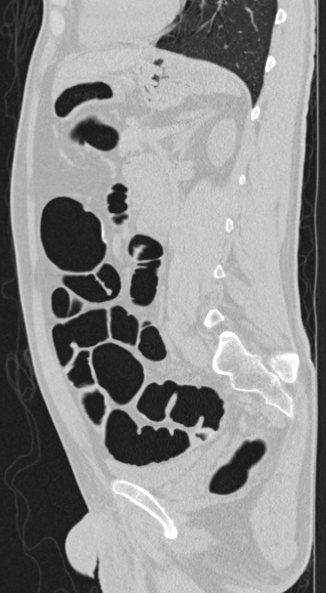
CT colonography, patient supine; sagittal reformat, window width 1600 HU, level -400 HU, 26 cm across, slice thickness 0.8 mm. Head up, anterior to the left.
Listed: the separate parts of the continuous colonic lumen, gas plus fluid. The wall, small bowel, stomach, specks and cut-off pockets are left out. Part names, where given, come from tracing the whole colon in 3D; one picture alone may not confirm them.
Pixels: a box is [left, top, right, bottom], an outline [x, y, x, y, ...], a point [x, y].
The plane lies 4 cm left of the midline. The open lumen of the colon shows in 6 places.
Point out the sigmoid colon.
[93, 343, 143, 403], 3.3 cm wide, gas only; outline [115, 410, 124, 412, 130, 418, 136, 425, 135, 431, 138, 435, 145, 426, 155, 431, 165, 428, 171, 436, 177, 429, 186, 433, 188, 446, 182, 452, 158, 462, 150, 461, 138, 465, 116, 459, 106, 445, 107, 422], 2.5 cm wide, filled with gas; outline [167, 381, 178, 386, 212, 389, 222, 401, 223, 413, 220, 417, 223, 419, 223, 426, 216, 429, 204, 426, 203, 415, 200, 415, 193, 425, 188, 426, 174, 420, 170, 414, 178, 398, 176, 391, 168, 398, 162, 419, 153, 420, 141, 412, 137, 406, 147, 386, 152, 383, 160, 386], 2.4 cm wide, almost all gas.
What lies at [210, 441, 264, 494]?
Rectum, 2.0 cm wide, gas-filled, no fluid.
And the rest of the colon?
Transverse colon, [41, 197, 105, 270], 4.6 cm wide, no fluid.
Transverse colon, outline [89, 120, 96, 124, 110, 127, 116, 132, 117, 138, 112, 148, 102, 150, 96, 148, 85, 139, 83, 142, 81, 142, 77, 136, 73, 136, 73, 133, 78, 125], 1.9 cm wide, filled with gas.